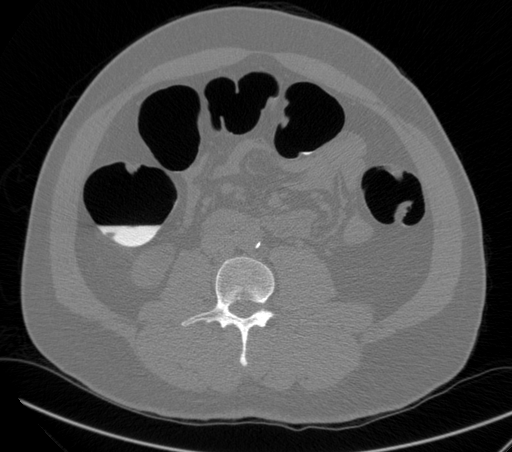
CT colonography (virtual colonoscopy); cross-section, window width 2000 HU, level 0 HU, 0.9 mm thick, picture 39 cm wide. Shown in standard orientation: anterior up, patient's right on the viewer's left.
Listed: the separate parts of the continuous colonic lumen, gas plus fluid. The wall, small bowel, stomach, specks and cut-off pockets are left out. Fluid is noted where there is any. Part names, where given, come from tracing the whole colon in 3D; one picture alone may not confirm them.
Boxes give (left top right bottom), outlines (x y x y ...) and points (x y), in pixels.
Position: supine (face up), as the fluid layers on the back side.
Level: about 4 cm above the iliac crests. Colon lumen: 5 pieces.
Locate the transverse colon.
On the patient's right, (139 86 199 170), 4.4 cm wide; near the midline, (205 73 276 133), 2.8 cm wide; on the patient's left, (275 83 343 157), 4.0 cm wide.
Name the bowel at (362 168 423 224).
Descending colon, 2.7 cm wide.
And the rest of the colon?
Ascending colon, on the patient's right, (84 163 175 246), 5.1 cm wide, about 20% fluid, tagged bright, near 740 HU, up to 18 mm deep, fluid at (99 223 159 246).